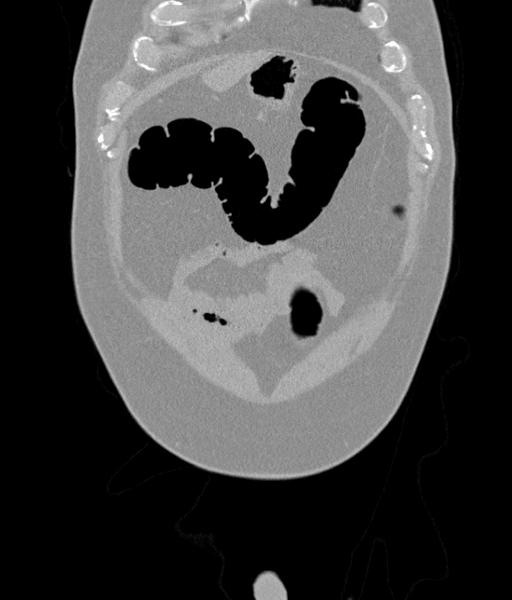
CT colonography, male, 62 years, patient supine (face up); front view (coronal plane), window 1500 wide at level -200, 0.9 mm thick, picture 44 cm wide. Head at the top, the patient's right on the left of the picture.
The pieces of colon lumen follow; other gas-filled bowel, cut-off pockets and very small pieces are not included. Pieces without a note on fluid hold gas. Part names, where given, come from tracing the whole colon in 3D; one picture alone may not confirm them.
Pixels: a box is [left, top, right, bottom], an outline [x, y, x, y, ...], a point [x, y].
The open lumen of the colon shows in 2 places.
Transverse colon, across the midline, at outline [329, 77, 355, 89, 356, 100, 345, 89, 339, 102, 361, 111, 363, 135, 327, 203, 290, 237, 263, 244, 237, 233, 232, 213, 223, 208, 228, 199, 215, 189, 222, 176, 208, 187, 193, 184, 191, 172, 175, 186, 144, 188, 132, 182, 129, 159, 140, 149, 142, 134, 159, 126, 168, 138, 169, 123, 192, 118, 211, 128, 212, 143, 215, 130, 230, 128, 252, 145, 247, 157, 258, 155, 267, 175, 259, 203, 269, 197, 269, 206, 277, 208, 284, 186, 296, 185, 289, 171, 297, 137, 302, 130, 315, 131, 302, 121, 304, 99, 316, 82]: 4.7 cm wide. Sigmoid colon, on the patient's left, at [291, 290, 321, 334]: 2.5 cm wide.